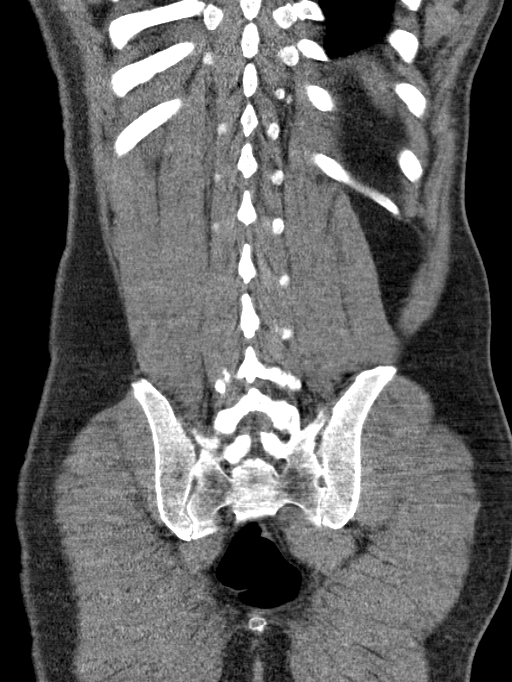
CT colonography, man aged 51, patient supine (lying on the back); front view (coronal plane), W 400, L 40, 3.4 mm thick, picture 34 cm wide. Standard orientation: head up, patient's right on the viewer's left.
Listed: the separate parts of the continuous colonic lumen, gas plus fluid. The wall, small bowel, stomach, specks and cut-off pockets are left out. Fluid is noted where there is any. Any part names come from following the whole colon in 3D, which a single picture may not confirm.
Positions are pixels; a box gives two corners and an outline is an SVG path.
The open lumen of the colon shows in one place.
1. Rectum, near the midline: outline M247 528H254L258 537L271 543L298 576L292 593L272 605L246 599L244 595L251 591L249 586H231L219 575L231 545Z; 3.3 cm wide.